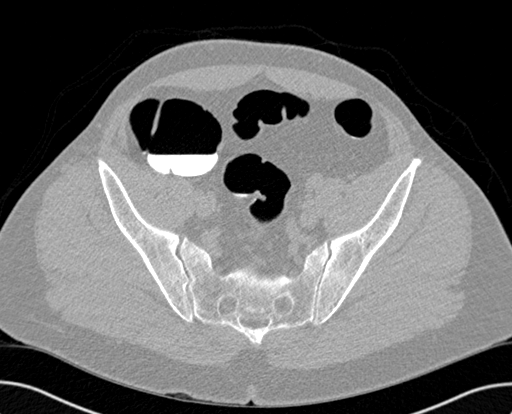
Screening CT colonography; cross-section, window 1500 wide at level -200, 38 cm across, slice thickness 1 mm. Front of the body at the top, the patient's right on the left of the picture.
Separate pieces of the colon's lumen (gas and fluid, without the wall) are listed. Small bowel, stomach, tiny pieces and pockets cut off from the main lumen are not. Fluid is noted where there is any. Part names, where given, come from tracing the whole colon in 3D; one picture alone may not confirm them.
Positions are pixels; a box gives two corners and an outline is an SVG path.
The fluid lies against the posterior wall of the bowel, so the patient is supine (lying on the back).
Level: about 8 cm below the iliac crests. The open lumen of the colon shows in 4 places.
1. Cecum, on the patient's right: x1=130 y1=99 x2=221 y2=175; 4.6 cm wide; about 25% fluid, contrast-tagged, about 940 HU, up to 19 mm deep, fluid at x1=147 y1=151 x2=216 y2=175.
2. Sigmoid colon near the rectum, near the midline: outline M246 154L258 156L262 164L270 163L280 170L289 182L290 185L282 199V207L272 218L263 220L251 212V206L258 199L264 202L267 198L259 189L252 192L232 191L224 181L228 164Z; 2.8 cm wide; gas, with bright residue at its wall.
3. Sigmoid colon, near the midline: outline M261 90L295 96L307 103L308 110L302 116L297 113L292 118H288L287 109L283 105L280 109L281 119L278 122L266 123L259 118L256 124L258 130L255 134L249 138H242L233 127L239 121L233 112L245 96Z; 2.2 cm wide.
4. Sigmoid colon, on the patient's left: x1=335 y1=99 x2=371 y2=136; 2.4 cm wide.
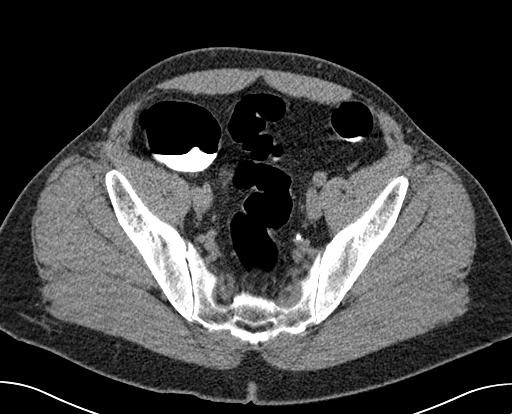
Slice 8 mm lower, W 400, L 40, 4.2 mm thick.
Colon lumen: 4 pieces.
1. Cecum, on the patient's right: x1=147 y1=102 x2=219 y2=171; 4.8 cm wide; fluid fills about 25%, tagged (930 HU), up to 19 mm deep, fluid at x1=155 y1=146 x2=215 y2=171.
2. Sigmoid colon, near the midline: outline M251 96L273 97L283 104V111L274 118L266 117L258 109H253L254 118L262 121L264 125L256 134L267 138L270 143L266 156L260 158L254 155L253 148H246L245 140L234 139L229 129L237 105Z; 2.0 cm wide.
3. Rectosigmoid region, near the midline: outline M245 166L269 167L289 179L287 193L290 208L285 221L275 226H264L271 254L263 260L259 257L249 261L245 259L233 236L232 222L235 217L248 215L246 201L252 195L262 196L266 191L255 182L240 183L239 173Z; 2.5 cm wide.
4. Sigmoid colon, on the patient's left: x1=333 y1=103 x2=371 y2=137; 1.8 cm wide; gas-filled; some tagged residue lies along the wall.
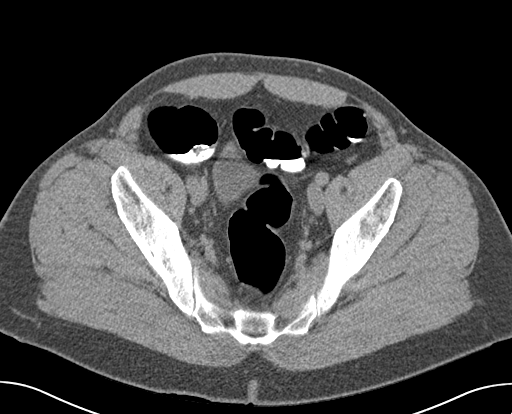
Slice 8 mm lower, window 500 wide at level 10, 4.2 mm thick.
4 separate pieces of colon lumen.
1. Cecum, on the patient's right: x1=149 y1=107 x2=216 y2=162; 3.9 cm wide; fluid fills about 20%, tagged bright, near 560 HU, up to 16 mm deep, fluid at x1=169 y1=142 x2=214 y2=162.
2. Rectum near the sigmoid colon, near the midline: x1=229 y1=184 x2=290 y2=289; 3.7 cm wide.
3. Sigmoid colon, near the midline: outline M243 109L255 110L263 118L261 124L249 129L253 133L269 129L271 142L275 140L278 132L292 139L302 159L300 168L289 170L280 165L272 167L262 157L260 161L249 158L234 124L236 113Z; 2.1 cm wide; 15% of it is fluid, tagged bright, near 1100 HU, up to 11 mm deep, fluid at x1=263 y1=156 x2=302 y2=170.
4. Sigmoid colon, on the patient's left: outline M344 108H354L360 112L366 125L363 134L355 137L346 133L344 138L348 143L342 147L335 144H332L330 149L325 150L313 147L307 139L311 130L318 127L324 133L326 131L321 122L326 116H329L337 126L339 120L336 111Z; 1.8 cm wide; gas-filled; some tagged residue lies along the wall.